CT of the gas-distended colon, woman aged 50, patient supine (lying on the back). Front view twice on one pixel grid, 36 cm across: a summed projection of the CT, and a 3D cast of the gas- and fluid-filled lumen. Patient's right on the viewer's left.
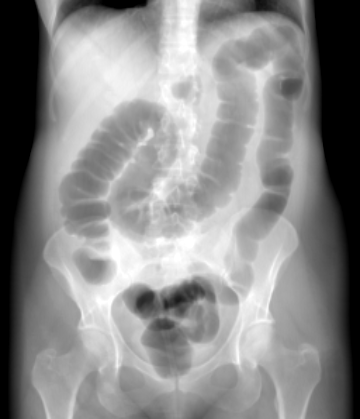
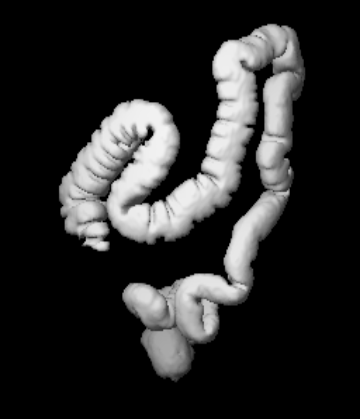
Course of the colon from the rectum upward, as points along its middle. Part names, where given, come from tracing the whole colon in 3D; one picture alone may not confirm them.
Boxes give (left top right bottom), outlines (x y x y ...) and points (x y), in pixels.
Rectum: (165 372), (155 340), (188 336), (198 321).
Upper rectum or lowest sigmoid colon: (198 321), (176 298), (184 296).
Sigmoid colon: (184 296), (150 302), (138 299), (150 302), (170 314), (188 293), (208 303), (204 332), (187 306), (212 287), (242 282).
Sigmoid-descending junction: (242 282), (243 247), (262 217), (270 207).
Descending colon: (270 207), (283 182), (272 169), (279 132), (278 94), (292 88), (287 57).
Splenic flexure: (287 57), (266 43), (251 54).
Transverse colon: (251 54), (227 70), (241 106), (228 145), (220 183), (189 205), (157 225), (121 217), (136 183), (160 153), (166 135).
Right colic (hepatic) flexure: (166 135), (137 118), (122 134).
Ascending colon: (122 134), (99 164).
Cecum-ascending junction: (99 164), (79 193).
Cecum: (79 193), (87 214).
The colon measures 156 cm along its middle. Lumen volume: 1,130 mL gas, 10 mL fluid. Widest in the ascending colon, 3.5 cm. Above the iliac crests, the splenic flexure rises 17 cm and the hepatic flexure 9 cm.